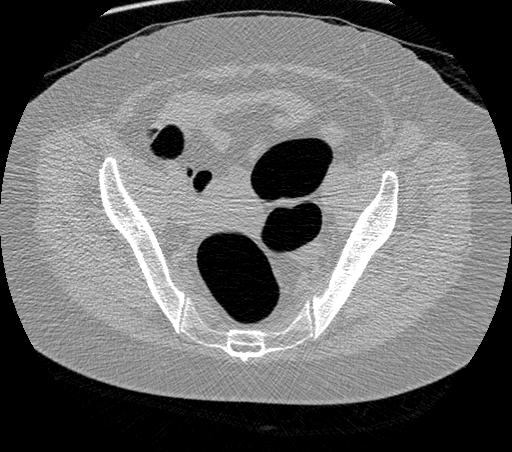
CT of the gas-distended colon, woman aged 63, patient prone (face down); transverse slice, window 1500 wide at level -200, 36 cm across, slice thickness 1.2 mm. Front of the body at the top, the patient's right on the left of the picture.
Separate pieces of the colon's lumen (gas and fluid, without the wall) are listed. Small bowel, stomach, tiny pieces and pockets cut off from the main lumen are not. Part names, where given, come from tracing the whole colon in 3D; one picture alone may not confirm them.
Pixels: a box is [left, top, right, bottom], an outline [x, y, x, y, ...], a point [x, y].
Level: about 9 cm below the top of the iliac crests. 4 separate pieces of colon lumen.
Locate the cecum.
On the patient's right, [151, 126, 183, 157], 1.9 cm wide, no fluid.
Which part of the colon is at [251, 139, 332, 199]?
Sigmoid colon, 3.9 cm wide, filled with gas.
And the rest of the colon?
Upper rectum or lowest sigmoid colon, near the midline, [197, 233, 278, 322], 4.5 cm wide, no fluid.
Sigmoid colon, near the midline, [262, 203, 321, 250], 2.8 cm wide, gas-filled, no fluid.